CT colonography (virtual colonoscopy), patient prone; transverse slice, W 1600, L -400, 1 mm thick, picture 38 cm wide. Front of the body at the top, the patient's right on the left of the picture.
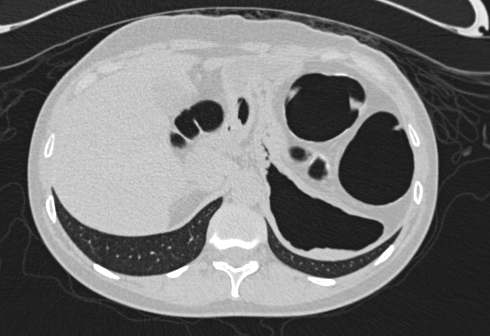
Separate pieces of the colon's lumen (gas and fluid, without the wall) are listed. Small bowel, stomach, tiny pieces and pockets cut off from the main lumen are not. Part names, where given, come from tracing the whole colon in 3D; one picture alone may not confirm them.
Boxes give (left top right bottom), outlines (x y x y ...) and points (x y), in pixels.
Height: about 18 cm above the top of the iliac crests. 6 separate pieces of colon lumen.
1. Transverse colon running into the right colic (hepatic) flexure, on the patient's right: (171 134 183 144); 0.7 cm wide; filled with gas.
2. Transverse colon near the right colic (hepatic) flexure, on the patient's right: outline (204 101 211 101 220 106 222 120 214 128 204 130 193 117 192 121 198 131 191 137 186 136 177 127 175 120 183 111 188 111 191 107); 2.1 cm wide; gas only.
3. Transverse colon, on the patient's left: (286 74 364 140); 4.5 cm wide; gas-filled, no fluid.
4. Splenic flexure, on the patient's left: (292 148 304 159); 0.8 cm wide; gas only.
5. Splenic flexure, on the patient's left: (309 159 325 178); 1.1 cm wide; filled with gas.
6. Descending colon near the splenic flexure, on the patient's left: (339 112 413 204); 5.6 cm wide; gas only.